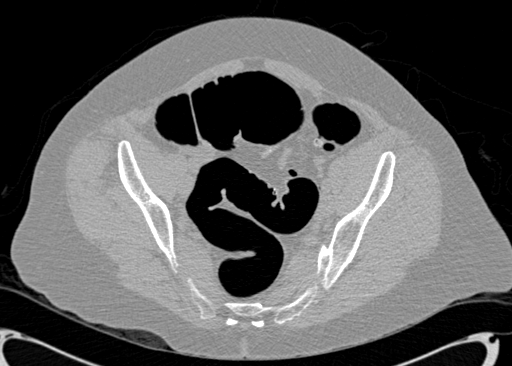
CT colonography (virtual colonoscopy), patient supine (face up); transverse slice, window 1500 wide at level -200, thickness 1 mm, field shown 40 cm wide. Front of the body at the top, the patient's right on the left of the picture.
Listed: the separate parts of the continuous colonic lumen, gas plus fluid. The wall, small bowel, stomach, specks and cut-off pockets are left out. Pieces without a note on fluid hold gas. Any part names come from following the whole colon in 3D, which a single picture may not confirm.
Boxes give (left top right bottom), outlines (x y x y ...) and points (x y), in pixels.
Level: about 9 cm below the iliac crests. The open lumen of the colon shows in 4 places.
1. Colon, on the patient's right: (156 94 197 144); 2.8 cm wide.
2. Colon, across the midline: outline (220 158 232 160 272 189 273 208 278 203 282 211 285 209 283 197 290 192 288 183 297 178 310 180 318 195 307 222 298 230 285 233 263 224 229 200 225 187 220 189 221 199 207 209 226 210 251 221 272 235 282 251 281 264 272 282 245 296 226 290 219 269 224 261 250 258 257 253 253 249 228 250 213 244 186 207 201 168); 2.9 cm wide.
3. Colon, near the midline: (192 71 302 149); 5.0 cm wide.
4. Colon, on the patient's left: (313 104 359 143); 2.8 cm wide.
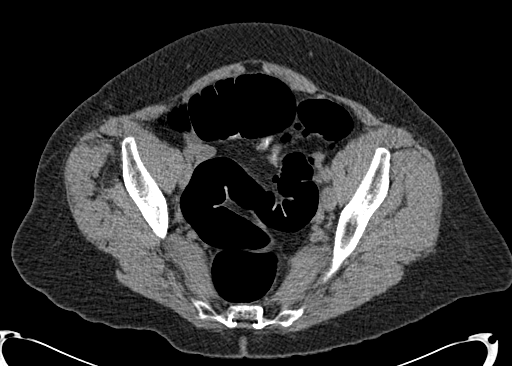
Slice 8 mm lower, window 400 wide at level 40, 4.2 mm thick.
4 separate pieces of colon lumen.
1. Colon, across the midline: outline (292 155 302 156 311 169 309 177 298 178 297 182 313 184 317 193 316 208 300 227 286 229 269 224 254 206 243 205 232 197 227 183 222 186 223 200 213 203 211 208 225 208 247 221 264 234 265 244 211 244 185 217 181 200 197 167 210 160 226 159 262 193 271 196 272 213 278 206 287 219 283 203 292 203 296 198 284 194 279 183 287 157); 2.9 cm wide.
2. Colon, near the midline: (189 75 294 138); 4.5 cm wide.
3. Colon, near the midline: (213 252 273 300); 3.7 cm wide.
4. Colon, on the patient's left: (300 100 349 138); 2.4 cm wide.
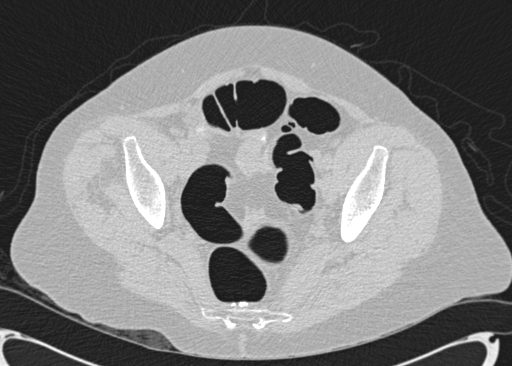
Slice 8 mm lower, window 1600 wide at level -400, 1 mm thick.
7 separate pieces of colon lumen.
1. Colon, on the patient's right: outline (208 165 217 165 228 173 223 180 223 199 217 200 213 205 216 208 222 207 240 228 240 236 230 242 203 238 183 213 181 198 188 180 195 171); 2.9 cm wide.
2. Colon, on the patient's right: outline (211 95 229 130 210 123 207 120 203 109 203 102 206 97); 1.1 cm wide.
3. Colon, near the midline: (209 247 265 309); 3.8 cm wide; 10% of it is fluid, up to 8 mm deep, fluid at (219 300 255 309).
4. Colon, near the midline: (216 80 285 129); 3.4 cm wide.
5. Colon, near the midline: (250 227 285 260); 2.4 cm wide.
6. Colon, near the midline: (273 134 314 209); 2.5 cm wide.
7. Colon, on the patient's left: (289 98 339 133); 2.5 cm wide.